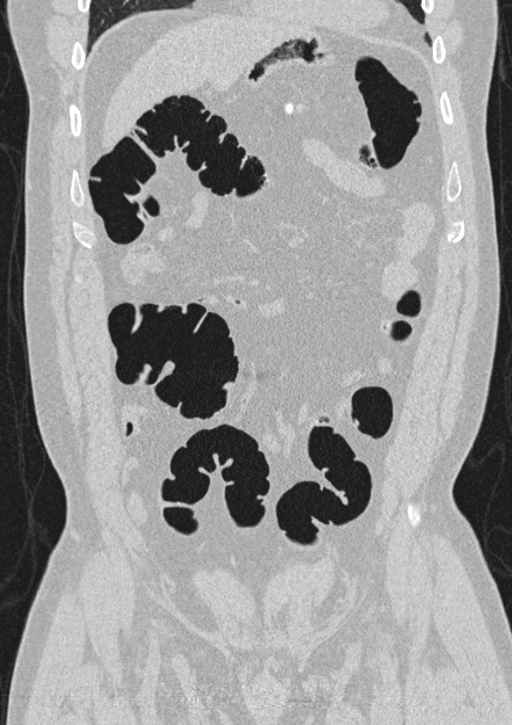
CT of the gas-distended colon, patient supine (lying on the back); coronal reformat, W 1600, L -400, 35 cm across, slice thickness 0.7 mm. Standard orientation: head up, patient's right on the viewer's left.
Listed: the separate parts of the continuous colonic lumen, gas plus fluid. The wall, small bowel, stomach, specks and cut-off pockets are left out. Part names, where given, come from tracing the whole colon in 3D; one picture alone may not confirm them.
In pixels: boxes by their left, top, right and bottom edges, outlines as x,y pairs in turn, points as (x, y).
11 separate pieces of colon lumen.
Transverse colon, on the patient's right, at outline (125,137,133,140,153,162,154,172,144,182,134,179,139,187,136,193,122,194,129,203,137,204,135,215,142,228,128,243,117,243,109,236,104,219,94,207,89,181,102,180,98,175,91,175,92,168): 2.6 cm wide, no fluid. Cecum near the ascending colon, on the patient's right, at (l=109, t=303, r=237, b=418): 4.0 cm wide, gas only. Transverse colon, on the patient's right, at outline (172,96,200,102,199,112,209,113,207,123,212,116,223,119,217,142,228,133,235,137,236,147,244,150,241,171,256,158,263,169,258,188,244,195,235,187,215,193,200,179,206,161,197,170,189,166,183,151,188,139,180,146,175,134,173,149,164,149,163,156,144,142,136,131,148,132,138,119,150,110,154,114,154,107): 2.5 cm wide, no fluid. Transverse colon near the hepatic flexure, on the patient's right, at (l=144, t=197, r=158, b=215): 0.8 cm wide, no fluid. Sigmoid colon, near the midline, at outline (223,425,251,437,268,467,268,489,255,496,261,500,263,514,251,526,241,526,230,512,225,493,226,487,235,481,225,480,222,471,234,459,227,457,221,464,216,451,211,454,213,470,197,467,209,481,201,498,190,504,163,498,164,481,176,478,171,470,176,451,186,448,190,438,201,430): 2.5 cm wide, gas-filled, no fluid. Sigmoid colon, on the patient's right, at (l=164, t=507, r=196, b=533): 1.5 cm wide, filled with gas. Sigmoid colon, on the patient's left, at outline (314,427,330,427,333,434,343,438,353,452,352,460,365,465,370,489,366,505,350,520,338,524,329,519,326,523,310,515,317,530,311,542,302,543,279,526,277,505,283,494,296,484,312,481,320,491,324,487,332,492,344,506,349,502,346,492,337,489,325,476,329,467,319,469,312,461,309,440): 2.4 cm wide, filled with gas. Sigmoid-descending junction, on the patient's left, at (l=352, t=387, r=391, b=437): 2.7 cm wide, no fluid. Left colic (splenic) flexure running into the transverse colon, on the patient's left, at outline (366,58,379,61,400,85,415,95,412,102,420,106,420,114,415,117,418,126,415,134,402,157,388,167,382,166,378,159,373,143,377,133,371,127,368,108,359,88,361,81,356,79,357,63): 3.2 cm wide, gas-filled, no fluid. Descending colon, on the patient's left, at (l=392, t=321, r=410, b=339): 1.1 cm wide, no fluid. Descending colon, on the patient's left, at (l=397, t=291, r=419, b=316): 1.3 cm wide, gas-filled, no fluid.